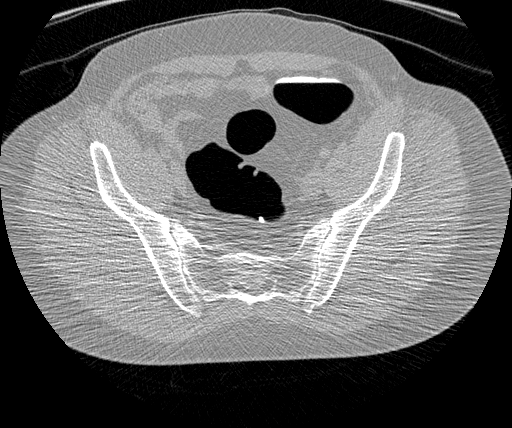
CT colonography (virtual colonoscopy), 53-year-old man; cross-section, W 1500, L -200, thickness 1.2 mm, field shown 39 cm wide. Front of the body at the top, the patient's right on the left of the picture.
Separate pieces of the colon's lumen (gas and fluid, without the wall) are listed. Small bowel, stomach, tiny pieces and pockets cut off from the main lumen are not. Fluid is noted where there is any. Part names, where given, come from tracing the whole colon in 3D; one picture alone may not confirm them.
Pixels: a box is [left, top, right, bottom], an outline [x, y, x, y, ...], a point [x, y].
The fluid lies against the anterior wall of the bowel, so the patient is prone (face down).
Height: about 8 cm below the top of the iliac crests. The open lumen of the colon shows in 3 places.
1. Loop of colon, near the midline: outline [211, 143, 239, 157, 242, 160, 236, 165, 238, 169, 250, 166, 254, 168, 253, 177, 262, 172, 273, 179, 280, 189, 279, 204, 283, 208, 281, 214, 273, 216, 278, 217, 265, 219, 259, 215, 257, 219, 223, 211, 197, 192, 186, 170, 186, 161, 190, 154]; 3.7 cm wide; gas, with bright residue at its wall.
2. Loop of colon, near the midline: [227, 110, 275, 154]; 3.2 cm wide.
3. Loop of colon, on the patient's left: [274, 76, 352, 123]; 3.5 cm wide; 15% of it is fluid, tagged (1030 HU), up to 7 mm deep, fluid at [276, 76, 340, 84].